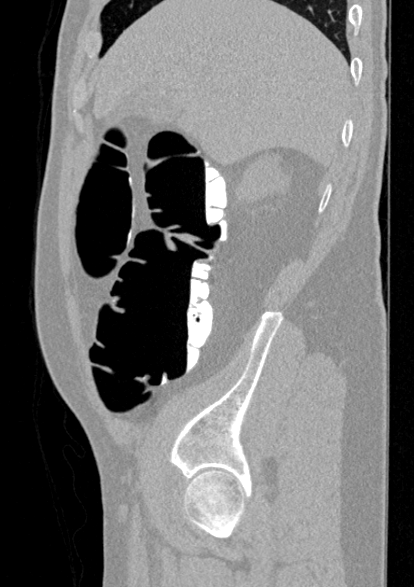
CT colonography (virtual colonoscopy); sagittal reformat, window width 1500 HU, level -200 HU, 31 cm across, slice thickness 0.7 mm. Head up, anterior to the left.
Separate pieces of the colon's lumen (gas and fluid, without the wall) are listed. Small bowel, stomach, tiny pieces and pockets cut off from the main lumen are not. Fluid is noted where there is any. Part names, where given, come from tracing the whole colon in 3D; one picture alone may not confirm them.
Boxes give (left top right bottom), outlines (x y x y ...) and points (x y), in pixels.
The fluid lies against the posterior wall of the bowel, so the patient is supine (lying on the back).
The plane lies 9 cm right of the midline. The open lumen of the colon shows in 4 places.
Transverse colon near the right colic (hepatic) flexure at (76 144 133 277): 4.1 cm wide, gas, with bright residue at its wall. Stretch from the ascending colon to the cecum at outline (151 229 162 234 167 250 178 249 173 237 207 255 193 261 210 266 203 281 211 328 187 372 168 378 163 371 166 380 158 385 150 384 147 373 136 375 148 398 112 410 101 398 93 367 114 372 91 361 90 349 105 347 96 336 102 307 126 311 111 291 123 281 122 266 147 262 129 252 136 236): 6.3 cm wide, about 15% fluid, tagged (890 HU), up to 21 mm deep, fluid at (185 262 212 372). Right colic (hepatic) flexure at (105 129 125 147): 1.0 cm wide. Ascending colon near the right colic (hepatic) flexure at (145 131 226 248): 4.8 cm wide, fluid fills about 20%, contrast-tagged, about 1000 HU, up to 18 mm deep, fluid at (203 162 226 240).